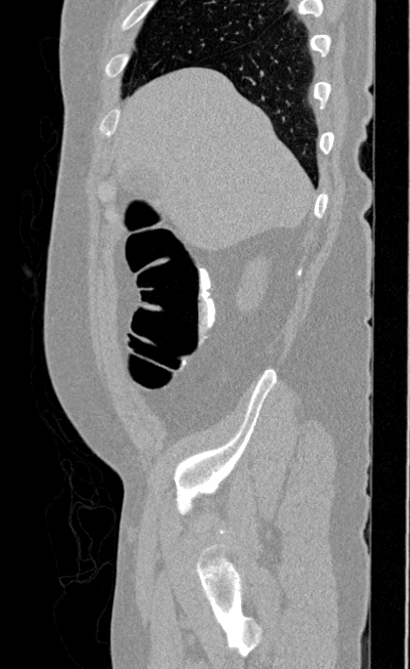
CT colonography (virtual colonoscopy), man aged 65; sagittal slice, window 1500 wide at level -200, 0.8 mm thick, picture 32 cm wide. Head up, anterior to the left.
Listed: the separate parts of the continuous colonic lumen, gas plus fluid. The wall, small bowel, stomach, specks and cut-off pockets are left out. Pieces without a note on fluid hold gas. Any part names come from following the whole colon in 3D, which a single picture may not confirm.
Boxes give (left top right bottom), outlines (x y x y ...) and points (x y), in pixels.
Position: supine (face up), as the fluid layers on the back side.
The plane lies 11 cm right of the midline. The open lumen of the colon shows in 3 places.
1. Ascending colon near the hepatic flexure: (125 201 158 230); 1.9 cm wide.
2. Ascending colon: (126 228 215 369); 4.0 cm wide; 10% of it is fluid, tagged bright, near 590 HU, up to 16 mm deep, fluid at (196 267 215 344).
3. Ascending colon near the cecum: outline (131 354 169 372 170 378 168 381 158 387 148 387 136 381 129 369 129 360); 1.8 cm wide.